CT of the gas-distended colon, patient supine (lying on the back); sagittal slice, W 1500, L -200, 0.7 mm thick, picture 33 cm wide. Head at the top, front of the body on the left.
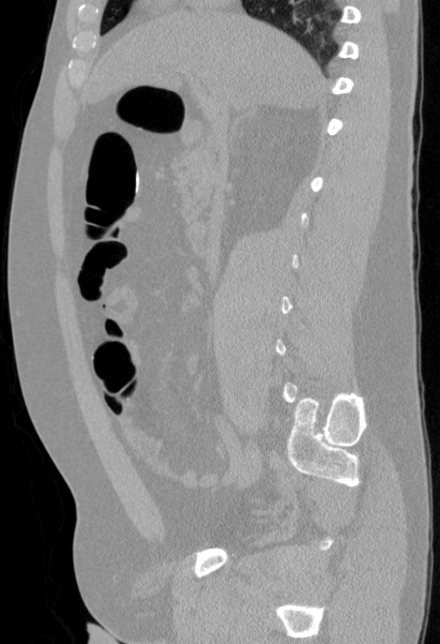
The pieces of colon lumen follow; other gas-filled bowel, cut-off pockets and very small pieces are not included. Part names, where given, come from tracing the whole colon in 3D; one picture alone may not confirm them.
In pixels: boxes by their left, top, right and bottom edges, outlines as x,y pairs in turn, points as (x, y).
The plane lies 4 cm right of the midline. Colon lumen: 4 pieces.
1. Transverse colon: (l=86, t=133, r=139, b=226); 3.7 cm wide; under 5% fluid, tagged (420 HU), up to 4 mm deep, fluid at (l=135, t=173, r=139, b=191).
2. Transverse colon: (l=88, t=226, r=103, b=238); 0.8 cm wide; gas only.
3. Cecum: (l=94, t=342, r=134, b=391); 2.6 cm wide; gas-filled, no fluid.
4. Transverse colon near the hepatic flexure: (l=118, t=87, r=183, b=131); 3.1 cm wide; filled with gas.